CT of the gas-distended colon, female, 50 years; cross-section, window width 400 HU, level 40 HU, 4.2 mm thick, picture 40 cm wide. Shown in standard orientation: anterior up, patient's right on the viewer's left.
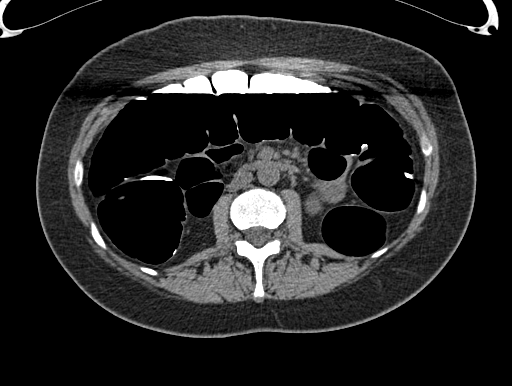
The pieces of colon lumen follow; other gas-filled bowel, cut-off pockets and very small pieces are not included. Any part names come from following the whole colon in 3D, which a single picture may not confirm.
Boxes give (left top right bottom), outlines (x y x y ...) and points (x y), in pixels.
Position: prone, as the fluid layers on the anterior side.
Level: about 9 cm above the iliac crests. The open lumen of the colon shows in 3 places.
1. Transverse colon, across the midline: outline (225 69 249 77 292 75 342 93 358 109 379 108 408 147 411 171 400 171 412 184 407 204 380 209 353 186 355 172 384 151 361 158 370 148 363 142 357 152 336 152 324 135 309 143 296 137 292 126 284 137 250 141 234 111 232 141 214 143 206 127 201 149 165 156 102 192 91 186 95 151 127 105); 5.0 cm wide; 15% of it is fluid, tagged (720 HU), up to 23 mm deep, fluid at (154 69 334 97).
2. Ascending colon, on the patient's right: (99 181 184 262); 4.9 cm wide; gas-filled; some tagged residue lies along the wall.
3. Descending colon, on the patient's left: (323 207 384 254); 3.6 cm wide; filled with gas.